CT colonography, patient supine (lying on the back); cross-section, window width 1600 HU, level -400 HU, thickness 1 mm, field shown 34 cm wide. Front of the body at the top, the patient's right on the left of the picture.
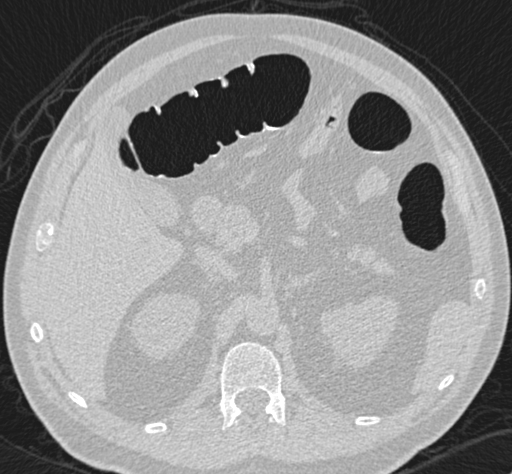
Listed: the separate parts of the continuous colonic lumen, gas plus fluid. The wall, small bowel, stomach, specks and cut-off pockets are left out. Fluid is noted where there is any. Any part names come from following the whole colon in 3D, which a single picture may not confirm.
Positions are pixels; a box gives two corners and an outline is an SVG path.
Level: about 13 cm above the iliac crests. 4 separate pieces of colon lumen.
Colonic loop, on the patient's right, at x1=120 y1=140 x2=137 y2=169: 0.7 cm wide. Colonic loop, across the midline, at outline M282 54L300 59L309 75L307 91L291 119L278 126L263 120L260 130L246 134L235 129V140L228 144L217 140L218 150L199 163L194 161L192 170L182 175H155L143 168L129 134L138 114L153 107L159 116L163 105L184 92L197 98L195 87L204 82L219 80L224 89L229 85L225 76L232 70L245 66L251 76L256 59Z: 4.1 cm wide, gas-filled; some tagged residue lies along the wall. Colonic loop, on the patient's left, at x1=349 y1=93 x2=410 y2=149: 3.6 cm wide. Colonic loop, on the patient's left, at x1=398 y1=163 x2=444 y2=249: 2.8 cm wide.